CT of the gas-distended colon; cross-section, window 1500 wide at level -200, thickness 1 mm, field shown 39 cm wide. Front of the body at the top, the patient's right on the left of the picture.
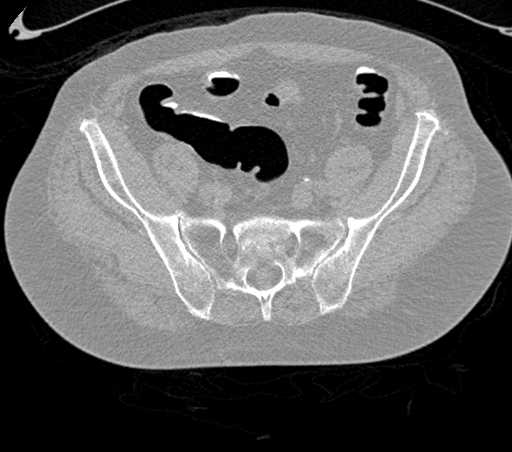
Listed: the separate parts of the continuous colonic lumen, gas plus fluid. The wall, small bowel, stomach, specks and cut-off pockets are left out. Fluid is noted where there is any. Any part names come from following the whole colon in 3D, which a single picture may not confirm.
Pixels: a box is [left, top, right, bottom], an outline [x, y, x, y, ...], a point [x, y].
Position: prone (lying on the front), as the fluid layers on the anterior side.
The slice lies about 6 cm below the top of the iliac crests. The open lumen of the colon shows in 4 places.
1. Colonic loop, on the patient's right: outline [152, 85, 163, 85, 171, 91, 159, 104, 165, 107, 174, 103, 175, 115, 182, 111, 207, 114, 218, 118, 231, 132, 240, 127, 271, 130, 284, 145, 285, 169, 278, 176, 262, 180, 256, 176, 261, 169, 258, 164, 245, 171, 239, 160, 234, 167, 224, 167, 207, 161, 184, 140, 155, 129, 148, 123, 140, 103, 142, 91]; 3.0 cm wide; a little fluid, tagged bright, near 610 HU, fluid at [166, 103, 174, 109] and [189, 112, 220, 122].
2. Colonic loop, on the patient's right: [208, 72, 238, 94]; 1.6 cm wide; 30% of it is fluid, contrast-tagged, about 800 HU, up to 7 mm deep, fluid at [209, 72, 237, 80].
3. Colonic loop, on the patient's left: [356, 96, 384, 125]; 1.2 cm wide.
4. Colonic loop, on the patient's left: outline [360, 68, 371, 69, 377, 76, 385, 79, 387, 86, 386, 89, 380, 94, 375, 91, 364, 92, 367, 85, 363, 82, 357, 82, 357, 72]; 1.2 cm wide; about 20% fluid, contrast-tagged, about 780 HU, up to 6 mm deep, fluid at [357, 68, 374, 75].
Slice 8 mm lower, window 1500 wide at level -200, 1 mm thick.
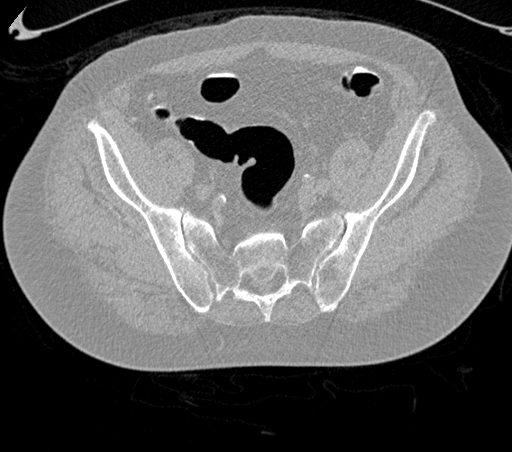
Colon lumen: 3 pieces.
1. Colonic loop, near the midline: outline [191, 116, 203, 117, 227, 135, 259, 126, 270, 127, 285, 136, 291, 146, 293, 167, 267, 205, 252, 201, 243, 190, 243, 173, 257, 162, 255, 157, 249, 156, 239, 164, 237, 153, 231, 161, 203, 153, 192, 139, 182, 134, 181, 122, 176, 122]; 2.8 cm wide; a little fluid, tagged (360 HU), up to 4 mm deep, fluid at [191, 116, 204, 120].
2. Colonic loop, on the patient's right: [201, 73, 238, 101]; 2.1 cm wide; about 15% fluid, tagged bright, near 650 HU, up to 5 mm deep, fluid at [207, 73, 234, 78].
3. Colonic loop, on the patient's left: [350, 67, 378, 95]; 1.6 cm wide; fluid fills about 20%, contrast-tagged, about 880 HU, up to 7 mm deep, fluid at [353, 67, 371, 75].
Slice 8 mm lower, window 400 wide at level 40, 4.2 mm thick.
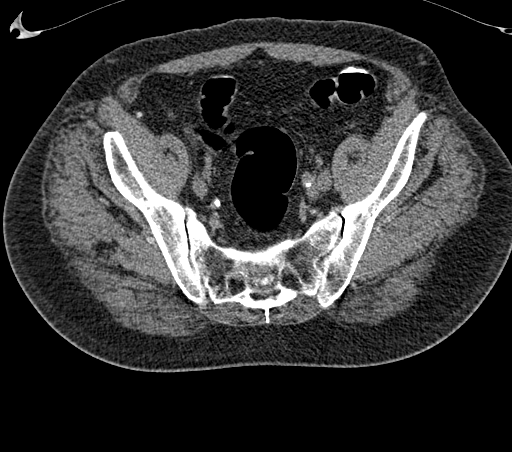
Colon lumen: 4 pieces.
1. Colonic loop, on the patient's right: outline [220, 79, 225, 79, 227, 81, 229, 80, 231, 82, 232, 90, 226, 98, 227, 101, 216, 108, 220, 110, 219, 114, 215, 117, 214, 120, 210, 120, 204, 114, 204, 112, 209, 109, 202, 103, 202, 101, 211, 101, 212, 97, 205, 93, 203, 89, 210, 81]; 1.6 cm wide.
2. Colonic loop, near the midline: [233, 128, 295, 224]; 3.6 cm wide.
3. Colonic loop, on the patient's left: [311, 81, 333, 102]; 1.2 cm wide.
4. Colonic loop, on the patient's left: [339, 68, 372, 101]; 1.7 cm wide; about 15% fluid, tagged bright, near 640 HU, up to 5 mm deep, fluid at [343, 68, 366, 74].